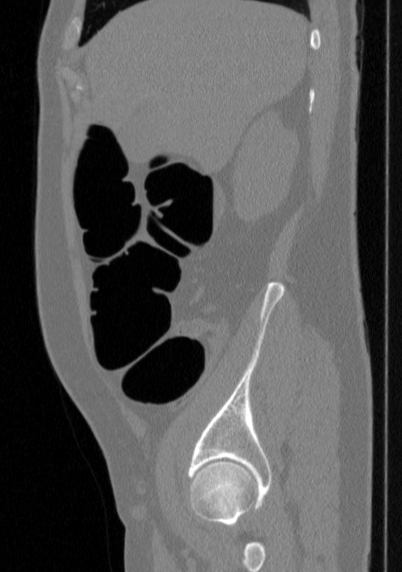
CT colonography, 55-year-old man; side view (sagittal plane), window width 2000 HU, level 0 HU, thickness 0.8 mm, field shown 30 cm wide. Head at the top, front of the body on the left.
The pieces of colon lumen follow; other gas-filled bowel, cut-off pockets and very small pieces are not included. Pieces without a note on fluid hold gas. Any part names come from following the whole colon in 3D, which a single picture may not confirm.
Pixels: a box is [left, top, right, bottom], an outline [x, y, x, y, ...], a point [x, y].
The fluid lies against the back wall of the bowel, so the patient is supine (face up).
The plane lies 9 cm right of the midline. 6 separate pieces of colon lumen.
Transverse colon at [74, 125, 140, 256]: 4.2 cm wide. Ascending colon near the cecum at [91, 242, 180, 369]: 5.1 cm wide, a trace of fluid. Cecum at [122, 337, 206, 403]: 4.0 cm wide, a trace of fluid. Ascending colon at [145, 163, 223, 244]: 3.8 cm wide, 10% of it is fluid, not tagged, about -10 HU, up to 9 mm deep, fluid at [212, 182, 223, 229]. Ascending colon at outline [150, 217, 163, 232, 172, 237, 179, 244, 187, 248, 189, 251, 184, 255, 178, 255, 159, 244, 148, 231, 148, 220]: 1.0 cm wide. Ascending colon near the hepatic flexure at [151, 157, 165, 166]: 0.6 cm wide.